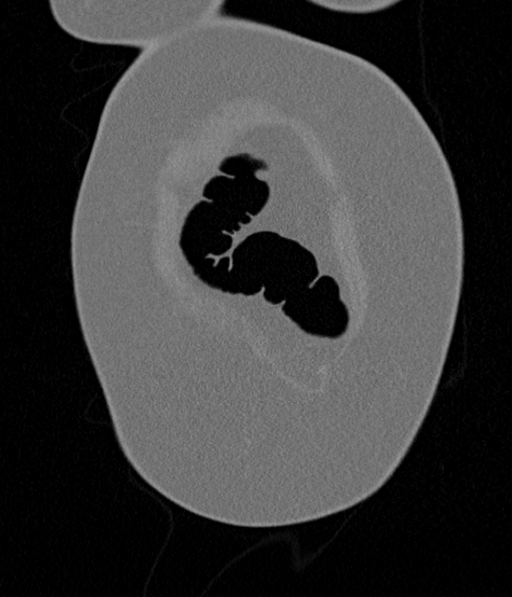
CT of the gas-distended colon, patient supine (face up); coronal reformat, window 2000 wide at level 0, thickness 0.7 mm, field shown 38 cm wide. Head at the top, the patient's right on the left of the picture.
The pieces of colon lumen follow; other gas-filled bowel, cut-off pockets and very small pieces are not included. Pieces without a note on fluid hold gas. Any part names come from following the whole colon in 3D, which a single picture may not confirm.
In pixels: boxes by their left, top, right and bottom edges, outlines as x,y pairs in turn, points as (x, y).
One piece of colon lumen.
1. Colon, near the midline: outline (236,156,261,163,253,175,268,193,254,215,245,211,248,222,220,231,231,238,230,246,204,258,212,259,213,267,228,258,230,272,234,250,253,234,271,232,295,241,315,262,317,274,307,287,323,276,337,286,347,317,339,334,306,331,285,313,285,299,266,299,263,285,249,294,225,291,195,273,180,243,183,227,197,205,213,202,204,195,212,179,235,178,220,168); 4.1 cm wide.